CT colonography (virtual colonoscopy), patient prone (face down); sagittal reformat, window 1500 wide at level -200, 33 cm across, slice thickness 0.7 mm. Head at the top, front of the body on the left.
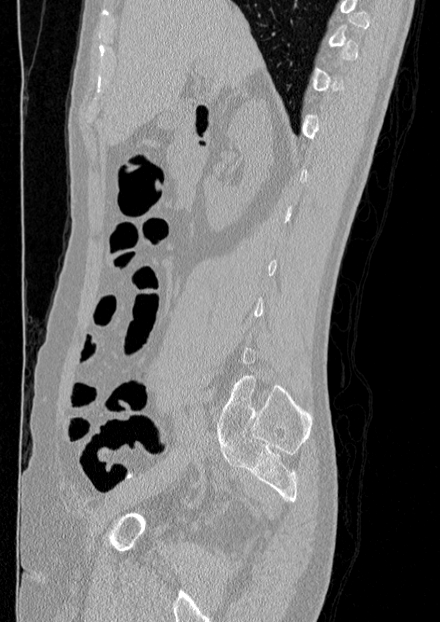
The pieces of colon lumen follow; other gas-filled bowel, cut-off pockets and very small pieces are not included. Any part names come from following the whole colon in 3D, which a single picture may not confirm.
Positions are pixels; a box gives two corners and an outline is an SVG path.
The plane lies 4 cm right of the midline. Colon lumen: 2 pieces.
Sigmoid colon at outline M132 416H143L151 421L157 431L158 444L162 448L163 446L162 450L153 453L136 439L132 446L125 442L115 449L106 445L98 447L96 457L98 461L105 462L106 472L114 465H120L126 470L123 479L107 491H100L81 464L83 452L107 421H125Z: 1.9 cm wide, filled with gas. Transverse colon at x1=118 y1=155 x2=163 y2=216: 2.6 cm wide, gas only.